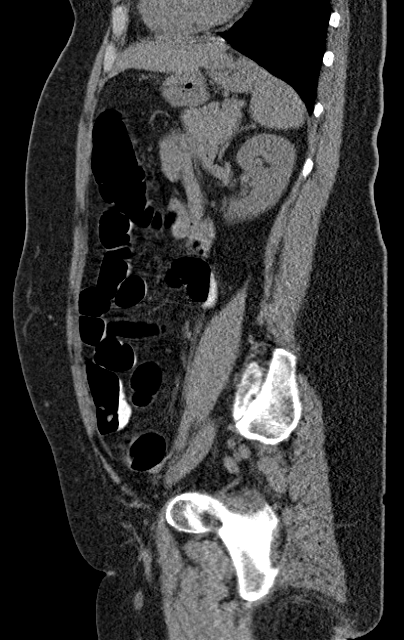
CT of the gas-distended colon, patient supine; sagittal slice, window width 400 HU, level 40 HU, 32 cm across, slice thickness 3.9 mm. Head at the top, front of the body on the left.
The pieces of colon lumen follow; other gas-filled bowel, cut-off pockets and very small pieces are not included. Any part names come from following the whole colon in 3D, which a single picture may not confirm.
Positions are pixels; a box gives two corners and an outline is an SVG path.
The plane lies 5 cm left of the midline. The open lumen of the colon shows in 4 places.
1. Transverse colon: outline M107 113L114 114L116 117L113 120L123 126L135 160L132 167H139L143 173L136 185L144 186L141 197L143 206L138 218L131 215L121 203L103 196L100 186L109 181L104 179L99 182L93 170L94 128L102 115Z; 3.2 cm wide; gas-filled, no fluid.
2. Sigmoid colon: x1=132 y1=365 x2=158 y2=392; 1.9 cm wide; no fluid.
3. Sigmoid colon: x1=133 y1=435 x2=163 y2=469; 1.8 cm wide; gas only.
4. Sigmoid colon: x1=134 y1=394 x2=147 y2=403; 0.7 cm wide; gas only.